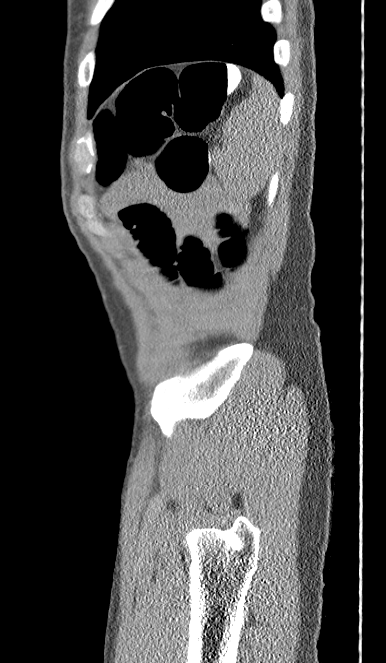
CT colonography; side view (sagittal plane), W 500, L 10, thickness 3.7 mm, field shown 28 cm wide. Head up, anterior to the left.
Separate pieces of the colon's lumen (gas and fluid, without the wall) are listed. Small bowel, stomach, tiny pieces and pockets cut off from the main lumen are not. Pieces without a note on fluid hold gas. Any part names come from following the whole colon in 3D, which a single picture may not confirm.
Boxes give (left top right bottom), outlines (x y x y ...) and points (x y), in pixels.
Position: supine (lying on the back), as the fluid layers on the back side.
The plane lies 12 cm left of the midline. Colon lumen: 4 pieces.
Transverse colon at (95 114 124 181): 1.9 cm wide. Descending colon running into the left colic (splenic) flexure at outline (204 63 230 64 239 72 240 78 230 97 223 97 218 115 212 120 208 118 199 130 183 129 175 116 175 104 169 102 169 114 165 108 158 113 171 122 171 133 150 151 131 150 118 119 117 102 125 88 145 72 166 69 175 79 176 96 181 100 182 73): 3.3 cm wide, fluid fills about 5%, tagged bright, near 890 HU, up to 12 mm deep, fluid at (225 64 240 95). Descending colon at (158 137 206 190): 3.4 cm wide. Descending colon at outline (237 236 240 237 243 248 239 255 232 262 228 264 225 263 221 255 220 249 224 242 231 240): 1.4 cm wide.